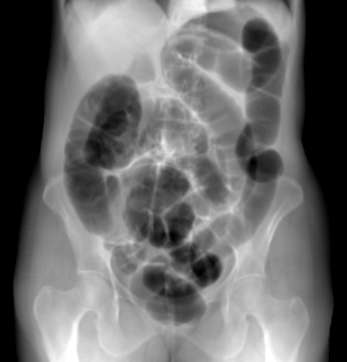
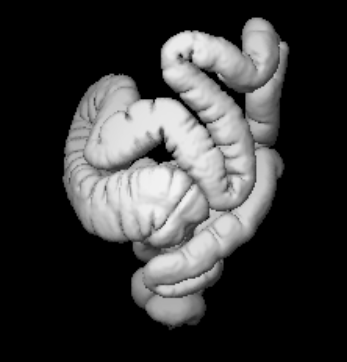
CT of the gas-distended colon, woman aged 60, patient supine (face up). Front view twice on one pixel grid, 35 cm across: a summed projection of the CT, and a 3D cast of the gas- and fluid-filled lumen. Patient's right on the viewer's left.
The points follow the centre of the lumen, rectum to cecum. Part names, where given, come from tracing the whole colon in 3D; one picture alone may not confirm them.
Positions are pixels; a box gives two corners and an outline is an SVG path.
Rectum: (x=180, y=319) to (x=173, y=300) to (x=147, y=283) to (x=160, y=282).
Rectosigmoid region: (x=160, y=282) to (x=192, y=279) to (x=176, y=245).
Sigmoid colon: (x=176, y=245) to (x=150, y=245) to (x=143, y=227) to (x=146, y=198) to (x=177, y=178) to (x=211, y=177) to (x=214, y=214) to (x=199, y=245) to (x=176, y=234) to (x=180, y=217) to (x=180, y=239) to (x=201, y=268) to (x=207, y=267) to (x=208, y=272) to (x=173, y=286) to (x=159, y=270) to (x=195, y=258) to (x=227, y=238).
Sigmoid-descending junction: (x=227, y=238) to (x=251, y=210) to (x=262, y=177) to (x=268, y=163).
Descending colon: (x=268, y=163) to (x=253, y=163) to (x=261, y=134) to (x=264, y=105) to (x=270, y=73) to (x=266, y=47).
Left colic (splenic) flexure: (x=266, y=47) to (x=259, y=31) to (x=263, y=63) to (x=259, y=73).
Transverse colon: (x=259, y=73) to (x=233, y=65) to (x=199, y=46) to (x=170, y=60) to (x=195, y=86) to (x=223, y=113) to (x=238, y=148) to (x=242, y=186) to (x=213, y=188) to (x=196, y=154) to (x=174, y=123) to (x=138, y=132) to (x=115, y=158) to (x=110, y=137) to (x=116, y=118).
Right colic (hepatic) flexure: (x=116, y=118) to (x=115, y=98) to (x=93, y=119).
Ascending colon: (x=93, y=119) to (x=86, y=154) to (x=88, y=183) to (x=94, y=204).
Cecum-ascending junction: (x=94, y=204) to (x=123, y=206).
Cecum: (x=123, y=206) to (x=159, y=201) to (x=168, y=201).
Length along the centre, lowest rectum to cecum: 206 cm. Lumen volume: 2,060 mL gas, 50 mL fluid. The lumen is widest in the cecum (5.1 cm). Above the iliac crests, the splenic flexure rises 14 cm and the hepatic flexure 7 cm. The transverse colon dips 3 cm below the iliac crests.